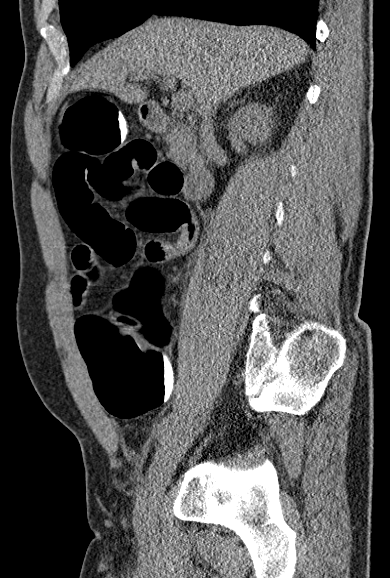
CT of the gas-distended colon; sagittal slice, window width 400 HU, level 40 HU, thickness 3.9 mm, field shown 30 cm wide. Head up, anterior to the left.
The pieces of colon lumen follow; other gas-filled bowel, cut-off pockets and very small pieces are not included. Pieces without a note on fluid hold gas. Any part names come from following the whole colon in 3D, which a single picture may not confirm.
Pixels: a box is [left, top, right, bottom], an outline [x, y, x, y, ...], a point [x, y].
Patient supine (lying on the back): fluid settles along the back wall.
The plane lies 5 cm right of the midline. 3 separate pieces of colon lumen.
Transverse colon at [65, 107, 125, 153]: 3.4 cm wide, fluid fills about 10%, tagged bright, near 710 HU, up to 8 mm deep, fluid at [116, 113, 125, 140]. Cecum at outline [83, 317, 104, 322, 122, 341, 133, 343, 143, 358, 150, 354, 165, 358, 172, 373, 168, 398, 131, 416, 110, 412, 96, 393, 77, 340, 76, 323]: 4.9 cm wide, 5% of it is fluid, contrast-tagged, about 680 HU, up to 9 mm deep, fluid at [162, 358, 172, 399]. Cecum-ascending junction at outline [143, 273, 150, 273, 157, 278, 159, 286, 154, 293, 155, 304, 167, 327, 164, 340, 158, 340, 150, 335, 147, 322, 139, 315, 122, 310, 117, 305, 118, 296, 130, 291]: 2.3 cm wide.